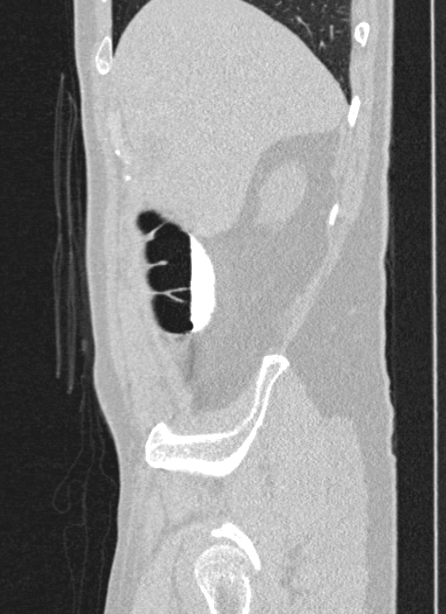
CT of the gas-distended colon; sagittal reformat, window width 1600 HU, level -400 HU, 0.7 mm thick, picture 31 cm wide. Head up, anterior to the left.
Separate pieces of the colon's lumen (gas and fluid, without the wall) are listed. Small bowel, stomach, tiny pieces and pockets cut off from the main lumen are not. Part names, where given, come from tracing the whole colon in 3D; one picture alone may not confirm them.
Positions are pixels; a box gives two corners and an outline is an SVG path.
Patient supine: fluid settles along the back wall.
The plane lies 10 cm right of the midline. The open lumen of the colon shows in 2 places.
Ascending colon at x1=139 y1=211 x2=162 y2=232: 1.2 cm wide, gas-filled, no fluid. Ascending colon at x1=146 y1=223 x2=214 y2=332: 2.8 cm wide, about 35% fluid, tagged (950 HU), up to 19 mm deep, fluid at x1=188 y1=236 x2=214 y2=331.